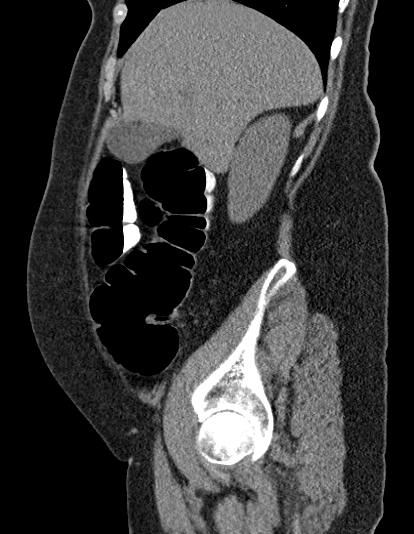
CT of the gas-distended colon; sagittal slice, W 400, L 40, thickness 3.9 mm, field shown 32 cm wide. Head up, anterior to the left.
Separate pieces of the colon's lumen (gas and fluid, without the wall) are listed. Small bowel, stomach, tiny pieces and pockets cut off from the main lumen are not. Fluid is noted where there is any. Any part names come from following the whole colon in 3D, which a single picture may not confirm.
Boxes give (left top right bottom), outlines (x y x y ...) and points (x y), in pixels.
Patient supine (face up): fluid settles along the posterior wall.
The plane lies 8 cm right of the midline. 5 separate pieces of colon lumen.
| Part | Place | Width | Content |
| --- | --- | --- | --- |
| transverse colon | (88 161 139 261) | 3.2 cm | fluid fills about 25%, tagged (760 HU), up to 16 mm deep, fluid at (120 169 139 252) |
| cecum near the ascending colon | outline (155 244 188 254 192 263 170 260 188 275 188 285 169 311 149 311 143 318 146 326 168 326 176 336 169 362 158 370 143 372 126 365 105 342 99 333 103 324 94 317 91 299 97 288 113 286 107 274 118 265 138 277 126 263 127 258 134 252 146 255 148 246) | 3.7 cm | gas |
| ascending colon | (142 150 211 211) | 3.1 cm | about 5% fluid, contrast-tagged, about 220 HU, up to 8 mm deep, fluid at (202 194 211 211) |
| ascending colon | outline (165 222 169 222 179 225 180 227 188 228 202 233 203 240 199 247 196 250 191 250 161 235 160 229) | 1.5 cm | gas |
| ascending colon | outline (171 217 194 217 202 219 207 218 209 220 209 226 206 228 199 227 196 224 180 221) | 0.9 cm | fluid fills about 20%, up to 5 mm deep, fluid at (204 218 209 228) |